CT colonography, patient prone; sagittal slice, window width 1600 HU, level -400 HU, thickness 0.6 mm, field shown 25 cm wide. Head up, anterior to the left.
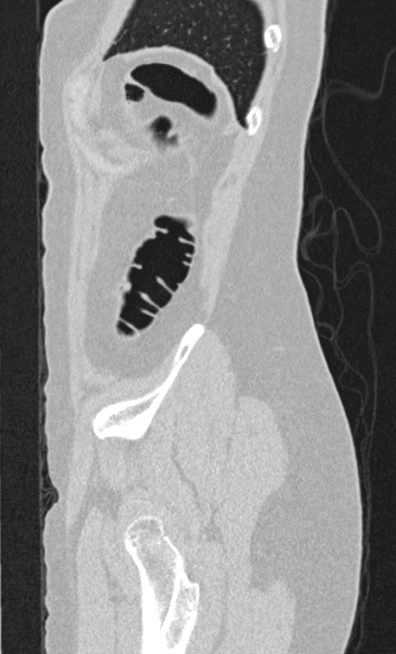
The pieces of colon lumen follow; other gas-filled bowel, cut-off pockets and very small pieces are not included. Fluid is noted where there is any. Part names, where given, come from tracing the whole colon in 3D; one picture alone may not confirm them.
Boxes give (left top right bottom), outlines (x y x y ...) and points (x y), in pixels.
The plane lies 12 cm left of the midline. The open lumen of the colon shows in 4 places.
1. Transverse colon: outline (161 216 183 224 192 240 181 236 177 240 190 244 193 250 184 253 190 260 181 261 188 268 182 281 176 283 175 290 159 275 155 276 155 281 170 294 164 305 156 304 146 292 138 292 157 310 153 313 140 307 143 314 152 318 144 327 137 328 122 318 121 312 126 304 125 294 132 288 131 269 140 270 143 266 134 261 137 251 149 239 156 238 157 232 169 232 166 227 155 223); 2.4 cm wide.
2. Splenic flexure running into the transverse colon: (126 84 143 100); 0.8 cm wide.
3. Descending colon running into the splenic flexure: outline (149 64 170 65 201 83 214 96 212 112 200 113 182 101 165 99 154 94 149 86 136 80 132 75 136 68); 2.0 cm wide.
4. Transverse colon near the splenic flexure: (153 118 169 136); 0.8 cm wide.